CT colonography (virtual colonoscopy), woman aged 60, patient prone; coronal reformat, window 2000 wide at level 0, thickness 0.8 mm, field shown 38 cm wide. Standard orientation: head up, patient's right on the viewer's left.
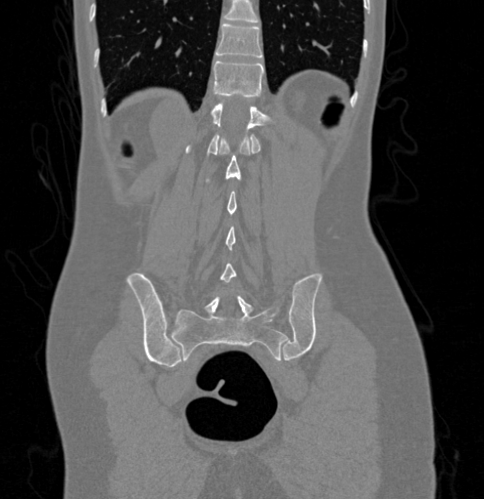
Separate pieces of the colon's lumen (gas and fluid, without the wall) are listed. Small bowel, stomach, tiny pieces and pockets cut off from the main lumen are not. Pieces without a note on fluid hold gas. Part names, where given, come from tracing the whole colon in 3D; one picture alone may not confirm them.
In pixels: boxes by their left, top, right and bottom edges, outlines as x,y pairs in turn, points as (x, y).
The open lumen of the colon shows in 2 places.
1. Rectum near the sigmoid colon, across the midline: (l=186, t=351, r=276, b=440); 3.2 cm wide.
2. Descending colon running into the left colic (splenic) flexure, on the patient's left: outline (331,98,336,98,336,100,334,101,340,103,343,106,343,108,338,116,336,123,326,125,323,122,322,117,327,106,334,101); 1.2 cm wide.